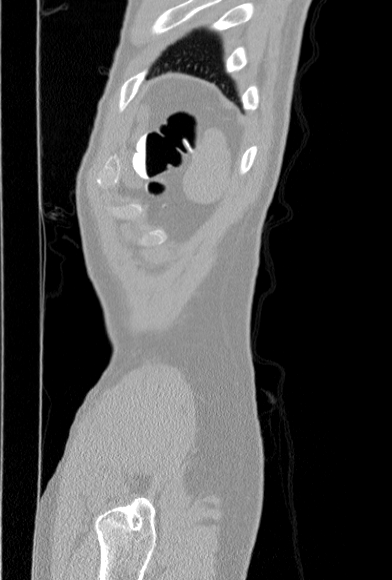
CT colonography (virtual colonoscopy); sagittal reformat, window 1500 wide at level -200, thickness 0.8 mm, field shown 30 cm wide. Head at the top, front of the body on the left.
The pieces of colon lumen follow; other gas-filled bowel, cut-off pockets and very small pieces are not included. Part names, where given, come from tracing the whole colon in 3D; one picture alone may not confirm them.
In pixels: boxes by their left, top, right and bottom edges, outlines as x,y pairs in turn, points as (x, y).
Position: prone (lying on the front), as the fluid layers on the front side.
The plane lies 13 cm left of the midline. The open lumen of the colon shows in 2 places.
1. Descending colon: outline (179,112,193,118,192,145,183,137,181,143,185,151,178,146,174,147,180,156,177,165,168,162,163,170,152,176,139,176,133,166,133,157,137,152,136,145,139,139,144,133,153,132,163,138,165,136,161,131,162,126,166,126,168,119); 2.6 cm wide; about 20% fluid, tagged bright, near 860 HU, up to 12 mm deep, fluid at (l=133, t=133, r=148, b=177).
2. Descending colon: (l=144, t=183, r=163, b=192); 0.7 cm wide; a trace of fluid.